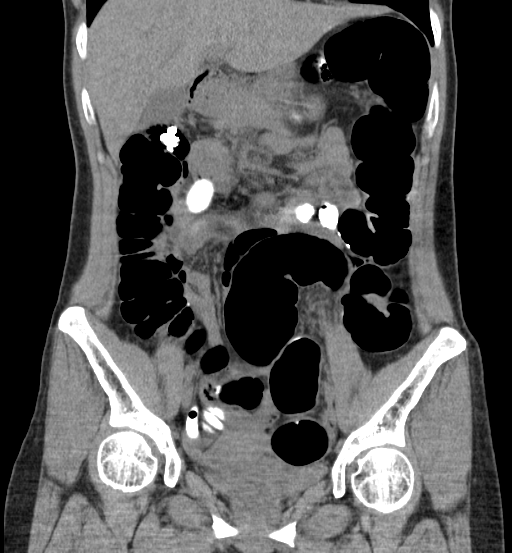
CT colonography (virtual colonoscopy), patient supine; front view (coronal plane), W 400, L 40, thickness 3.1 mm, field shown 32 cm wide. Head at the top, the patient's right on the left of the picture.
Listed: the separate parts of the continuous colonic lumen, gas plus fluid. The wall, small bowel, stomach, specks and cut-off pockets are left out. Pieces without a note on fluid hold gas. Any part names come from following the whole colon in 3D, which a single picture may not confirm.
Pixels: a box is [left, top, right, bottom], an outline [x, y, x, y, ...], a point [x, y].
Colon lumen: 16 pieces.
1. Ascending colon near the right colic (hepatic) flexure, on the patient's right: outline [154, 134, 161, 153, 177, 161, 179, 173, 167, 185, 161, 181, 155, 183, 155, 191, 166, 192, 169, 200, 161, 213, 157, 211, 154, 215, 156, 231, 151, 236, 122, 236, 118, 224, 120, 216, 139, 218, 146, 214, 123, 209, 119, 204, 122, 187, 131, 188, 122, 169, 121, 152, 133, 137, 141, 136, 152, 143]; 2.6 cm wide.
2. Ascending colon, on the patient's right: outline [150, 261, 166, 266, 168, 275, 163, 279, 165, 283, 176, 280, 181, 287, 180, 293, 166, 297, 162, 306, 172, 305, 180, 300, 184, 300, 184, 304, 153, 329, 145, 329, 147, 334, 143, 336, 137, 331, 138, 326, 149, 323, 152, 315, 146, 313, 136, 322, 125, 318, 123, 303, 134, 302, 137, 297, 121, 295, 122, 269, 127, 264]; 2.3 cm wide.
3. Ascending colon, on the patient's right: [122, 241, 147, 252]; 0.7 cm wide.
4. Ascending colon near the cecum, on the patient's right: [169, 310, 191, 332]; 0.8 cm wide.
5. Ascending colon near the right colic (hepatic) flexure, on the patient's right: [175, 133, 187, 156]; 0.6 cm wide; gas-filled; some tagged residue lies along the wall.
6. Transverse colon near the right colic (hepatic) flexure, on the patient's right: [188, 182, 210, 210]; 1.2 cm wide; filled with fluid, contrast-tagged, about 930 HU.
7. Cecum near the ascending colon, on the patient's right: [206, 348, 225, 369]; 1.0 cm wide.
8. Sigmoid colon, near the midline: outline [290, 236, 305, 236, 329, 244, 342, 257, 342, 273, 334, 286, 322, 278, 300, 283, 290, 272, 281, 275, 296, 289, 292, 303, 295, 323, 274, 355, 265, 363, 256, 363, 241, 354, 227, 332, 226, 302, 235, 271, 253, 248, 270, 239]; 4.3 cm wide.
9. Cecum, near the midline: [225, 380, 261, 406]; 1.6 cm wide.
10. Sigmoid colon, near the midline: [271, 339, 318, 410]; 2.8 cm wide.
11. Sigmoid colon, on the patient's left: [273, 421, 325, 464]; 2.3 cm wide.
12. Transverse colon, on the patient's left: [321, 205, 337, 227]; 1.0 cm wide; filled with fluid, contrast-tagged, about 2150 HU.
13. Descending colon running into the left colic (splenic) flexure, on the patient's left: outline [385, 18, 408, 24, 419, 33, 426, 47, 428, 75, 422, 82, 426, 96, 416, 118, 399, 112, 371, 85, 370, 78, 383, 58, 383, 49, 378, 51, 366, 76, 360, 78, 336, 76, 326, 58, 326, 47, 335, 37, 359, 24]; 3.0 cm wide.
14. Transverse colon, on the patient's left: outline [377, 109, 406, 123, 413, 137, 407, 154, 412, 163, 408, 190, 395, 196, 407, 205, 406, 226, 399, 227, 409, 233, 409, 243, 403, 255, 387, 263, 378, 261, 371, 252, 367, 255, 354, 250, 340, 231, 343, 215, 348, 211, 361, 215, 373, 236, 378, 231, 373, 219, 379, 220, 381, 216, 368, 208, 371, 193, 358, 182, 357, 172, 365, 160, 353, 146, 355, 125]; 3.3 cm wide.
15. Sigmoid-descending junction, on the patient's left: outline [350, 296, 358, 297, 366, 307, 377, 311, 385, 320, 391, 317, 400, 320, 402, 316, 392, 311, 390, 306, 403, 307, 408, 321, 405, 340, 397, 346, 381, 350, 371, 350, 361, 346, 345, 322, 346, 306, 342, 300]; 2.2 cm wide.
16. Sigmoid-descending junction, on the patient's left: [352, 266, 388, 292]; 1.6 cm wide.